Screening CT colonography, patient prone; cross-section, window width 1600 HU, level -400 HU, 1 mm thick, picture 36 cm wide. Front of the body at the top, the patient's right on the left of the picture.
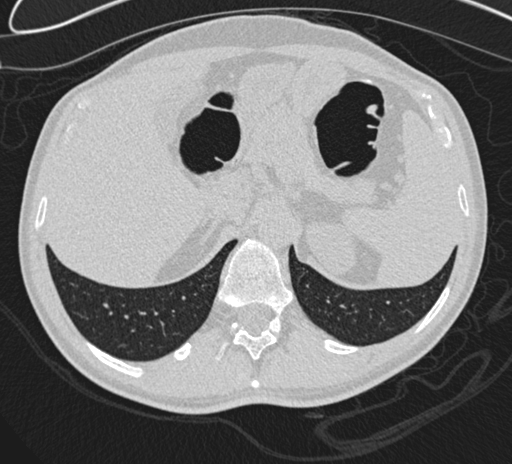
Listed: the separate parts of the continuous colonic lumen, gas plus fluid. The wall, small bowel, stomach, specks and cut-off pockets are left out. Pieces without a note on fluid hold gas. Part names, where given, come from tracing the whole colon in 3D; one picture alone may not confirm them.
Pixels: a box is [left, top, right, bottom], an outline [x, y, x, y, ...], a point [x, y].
Level: about 15 cm above the top of the iliac crests. 3 separate pieces of colon lumen.
Transverse colon near the right colic (hepatic) flexure, on the patient's right, at [180, 108, 239, 173]: 3.2 cm wide. Transverse colon, near the midline, at [209, 93, 232, 108]: 1.0 cm wide. Splenic flexure, on the patient's left, at [315, 82, 383, 175]: 3.5 cm wide.